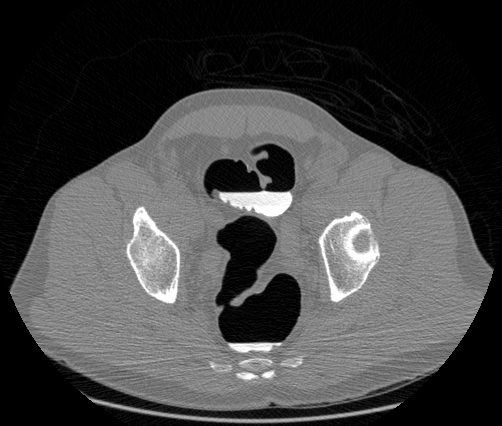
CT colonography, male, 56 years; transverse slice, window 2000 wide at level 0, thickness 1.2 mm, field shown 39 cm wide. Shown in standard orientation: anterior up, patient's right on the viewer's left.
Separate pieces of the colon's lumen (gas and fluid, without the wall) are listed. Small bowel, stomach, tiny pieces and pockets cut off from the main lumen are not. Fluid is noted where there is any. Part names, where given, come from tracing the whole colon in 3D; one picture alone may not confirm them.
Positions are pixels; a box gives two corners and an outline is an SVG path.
The fluid lies against the back wall of the bowel, so the patient is supine (lying on the back).
Level: about 12 cm below the iliac crests. Colon lumen: 2 pieces.
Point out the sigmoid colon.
Across the midline, outline M269 144L286 151L293 163L290 204L281 214L266 216L235 207L223 201L215 187L210 193L207 191L204 183L207 170L218 160L241 161L247 173L253 171L256 174L258 186L265 191L273 180L260 171L257 162L268 159L269 153L265 149L254 151Z, 2.8 cm wide, about 35% fluid, contrast-tagged, about 940 HU, up to 22 mm deep, fluid at x1=216 y1=189 x2=290 y2=216; stretch from the rectum to the sigmoid colon, near the midline, outline M245 216L265 223L275 241L268 257L255 269L251 285L227 303L239 307L248 297L260 295L279 274L292 277L299 288L296 321L283 343L268 351L242 352L231 348L219 326L225 306L216 299L231 253L217 236L227 225Z, 4.2 cm wide, fluid fills about 5%, tagged bright, near 900 HU, up to 10 mm deep, fluid at x1=227 y1=340 x2=283 y2=352.